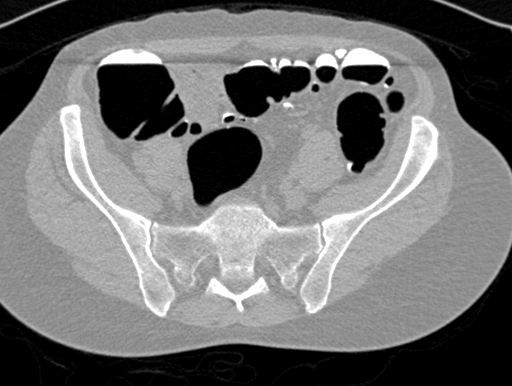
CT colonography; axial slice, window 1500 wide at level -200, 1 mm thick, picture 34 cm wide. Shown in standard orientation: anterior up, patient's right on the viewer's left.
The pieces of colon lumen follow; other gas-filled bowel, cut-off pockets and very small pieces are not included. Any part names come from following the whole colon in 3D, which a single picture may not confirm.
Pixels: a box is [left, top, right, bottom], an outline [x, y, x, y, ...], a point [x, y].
Patient prone: fluid settles along the front wall.
Level: about 5 cm below the top of the iliac crests. Colon lumen: 8 pieces.
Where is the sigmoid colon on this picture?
Near the midline, [188, 127, 261, 204], 3.9 cm wide, filled with gas; near the midline, outline [271, 59, 309, 64, 309, 80, 300, 89, 291, 90, 287, 96, 282, 95, 278, 101, 267, 95, 265, 101, 268, 106, 264, 111, 255, 116, 245, 115, 233, 103, 224, 78, 226, 75, 237, 74, 247, 63, 268, 62], 2.5 cm wide, about 15% fluid, tagged bright, near 700 HU, fluid at [244, 59, 310, 72]; on the patient's left, [315, 52, 337, 81], 1.5 cm wide, fluid fills about 60%, tagged (920 HU), up to 12 mm deep, fluid at [315, 52, 337, 69]; on the patient's left, [341, 49, 388, 83], 2.0 cm wide, fluid fills about 55%, tagged (1010 HU), up to 14 mm deep, fluid at [341, 49, 388, 69]; on the patient's left, [387, 92, 402, 110], 1.0 cm wide, filled with gas.
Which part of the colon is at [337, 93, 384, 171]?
Junction of the sigmoid and descending colon, 2.7 cm wide, filled with gas.
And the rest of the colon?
Cecum, on the patient's right, [98, 50, 183, 139], 4.4 cm wide, 15% of it is fluid, contrast-tagged, about 950 HU, up to 11 mm deep, fluid at [101, 50, 161, 66].
Cecum, on the patient's right, [172, 123, 186, 136], 0.6 cm wide, filled with gas.
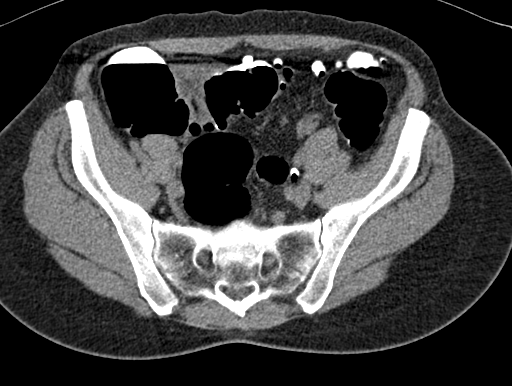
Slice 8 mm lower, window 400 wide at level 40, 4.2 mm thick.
The open lumen of the colon shows in 5 places.
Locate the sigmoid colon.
On the patient's right, [183, 134, 250, 218], 3.3 cm wide, gas-filled, no fluid; near the midline, outline [245, 57, 249, 58, 246, 73, 254, 79, 257, 76, 252, 67, 252, 60, 269, 65, 275, 75, 275, 89, 258, 108, 243, 107, 243, 100, 240, 97, 235, 98, 233, 105, 237, 112, 227, 110, 222, 116, 225, 125, 221, 128, 210, 107, 206, 85, 214, 77, 224, 77, 230, 68, 238, 66], 1.9 cm wide, fluid fills about 10%, tagged bright, near 1010 HU, up to 11 mm deep, fluid at [229, 57, 249, 72] and [252, 60, 269, 68]; near the midline, [259, 159, 286, 179], 1.3 cm wide, filled with gas; sigmoid colon near the descending colon, on the patient's left, [326, 74, 385, 141], 2.8 cm wide, filled with gas.
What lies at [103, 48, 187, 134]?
Cecum, 4.3 cm wide, fluid fills about 15%, contrast-tagged, about 1020 HU, up to 12 mm deep, fluid at [110, 48, 164, 65].
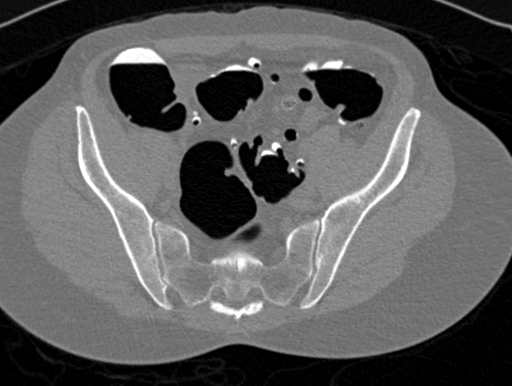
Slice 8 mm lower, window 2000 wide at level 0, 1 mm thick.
The open lumen of the colon shows in 6 places.
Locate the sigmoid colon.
Sigmoid colon near the rectum, on the patient's right, [180, 141, 255, 237], 3.8 cm wide, filled with gas; near the midline, outline [251, 58, 254, 73, 261, 80, 261, 91, 255, 98, 249, 96, 245, 100, 244, 108, 239, 108, 231, 118, 226, 120, 215, 118, 200, 102, 197, 86, 219, 76, 222, 70, 229, 66, 245, 66], 2.7 cm wide, fluid fills about 10%, tagged bright, near 890 HU, fluid at [222, 58, 254, 73]; near the midline, outline [258, 136, 261, 143, 256, 147, 253, 160, 255, 167, 259, 165, 263, 157, 262, 152, 276, 142, 287, 163, 286, 172, 292, 173, 298, 179, 300, 171, 303, 173, 300, 182, 277, 201, 267, 201, 263, 195, 256, 194, 253, 181, 241, 163, 240, 147, 246, 143, 248, 148, 252, 149, 254, 139], 2.4 cm wide, about 5% fluid, tagged bright, near 1080 HU, up to 10 mm deep, fluid at [262, 142, 279, 156]; sigmoid colon near the descending colon, on the patient's left, outline [333, 61, 340, 61, 350, 65, 352, 70, 367, 74, 380, 87, 380, 100, 369, 115, 352, 120, 344, 118, 341, 114, 346, 105, 339, 102, 331, 107, 325, 103, 316, 81, 303, 69, 311, 62, 321, 65], 2.6 cm wide, about 15% fluid, tagged (890 HU), up to 8 mm deep, fluid at [303, 61, 351, 72].
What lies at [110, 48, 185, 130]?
Cecum, 3.9 cm wide, 15% of it is fluid, contrast-tagged, about 1020 HU, up to 13 mm deep, fluid at [112, 48, 164, 66].
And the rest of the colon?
Loop of colon, on the patient's left, [299, 89, 311, 100], 0.6 cm wide, gas-filled, no fluid.